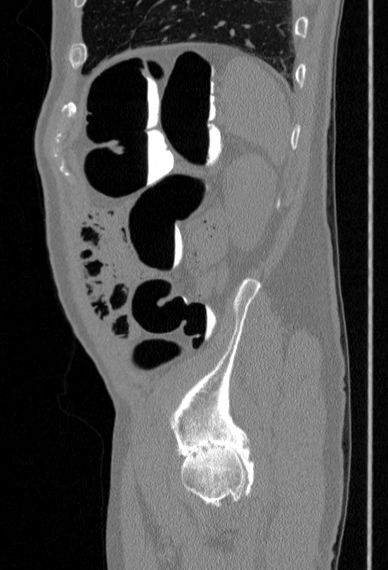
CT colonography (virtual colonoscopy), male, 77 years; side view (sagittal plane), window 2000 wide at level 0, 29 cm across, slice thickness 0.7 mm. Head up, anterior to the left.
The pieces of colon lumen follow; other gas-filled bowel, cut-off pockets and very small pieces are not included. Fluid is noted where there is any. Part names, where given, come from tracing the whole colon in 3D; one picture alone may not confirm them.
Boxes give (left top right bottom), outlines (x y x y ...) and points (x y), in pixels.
Patient supine (face up): fluid settles along the posterior wall.
The plane lies 9 cm left of the midline. Colon lumen: 6 pieces.
Transverse colon near the splenic flexure at (85 58 173 196): 5.0 cm wide, fluid fills about 20%, contrast-tagged, about 1150 HU, up to 22 mm deep, fluid at (144 77 173 184). Descending colon at (129 175 203 268): 3.5 cm wide, fluid fills about 5%, contrast-tagged, about 1130 HU, up to 8 mm deep, fluid at (172 224 182 266). Junction of the sigmoid and descending colon at outline (151 280 169 283 167 294 160 296 155 302 159 308 175 297 180 297 187 306 197 303 209 307 215 323 207 339 203 338 194 347 193 339 202 334 185 333 187 320 184 318 177 327 169 331 153 332 143 328 133 315 132 302 137 288): 2.1 cm wide, 10% of it is fluid, tagged bright, near 1040 HU, up to 10 mm deep, fluid at (203 305 215 339). Sigmoid colon at (134 339 179 368): 1.9 cm wide. Splenic flexure running into the transverse colon at (148 61 162 78): 0.8 cm wide. Descending colon running into the splenic flexure at (161 52 221 164): 3.9 cm wide, fluid fills about 15%, tagged bright, near 1050 HU, fluid at (205 68 221 164).